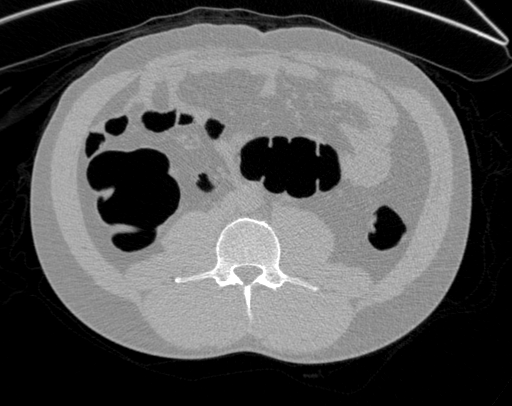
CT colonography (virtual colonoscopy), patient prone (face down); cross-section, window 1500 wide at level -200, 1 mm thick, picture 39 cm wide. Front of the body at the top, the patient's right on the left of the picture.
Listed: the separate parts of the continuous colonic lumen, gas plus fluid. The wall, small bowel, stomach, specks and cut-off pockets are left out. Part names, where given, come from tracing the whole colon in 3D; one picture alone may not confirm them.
In pixels: boxes by their left, top, right and bottom edges, outlines as x,y pairs in turn, points as (x, y).
Level: about 5 cm above the top of the iliac crests. Colon lumen: 3 pieces.
Cecum near the ascending colon, on the patient's right, at (l=87, t=149, r=179, b=250): 4.7 cm wide, gas-filled, no fluid. Sigmoid colon, on the patient's left, at (l=241, t=137, r=339, b=197): 3.6 cm wide, gas-filled, no fluid. Descending colon, on the patient's left, at outline (384,206,397,215,401,223,404,225,404,231,392,246,380,249,372,244,369,239,369,235,376,232,377,229,375,224,378,220,377,212): 1.9 cm wide, filled with gas.
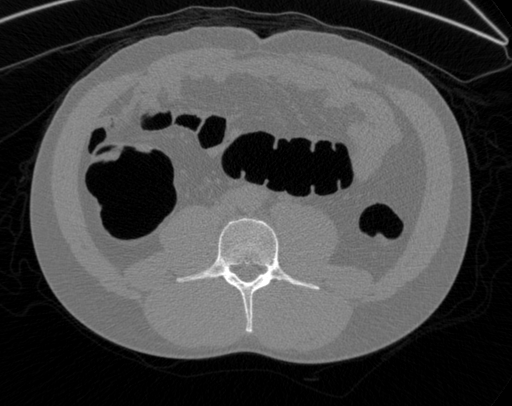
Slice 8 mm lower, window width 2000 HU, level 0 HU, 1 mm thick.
3 separate pieces of colon lumen.
Cecum near the ascending colon, on the patient's right, at (l=86, t=147, r=175, b=238): 5.5 cm wide, filled with gas. Sigmoid colon, on the patient's left, at (l=223, t=132, r=352, b=195): 3.6 cm wide, gas-filled, no fluid. Descending colon, on the patient's left, at (l=360, t=204, r=402, b=237): 2.1 cm wide, no fluid.
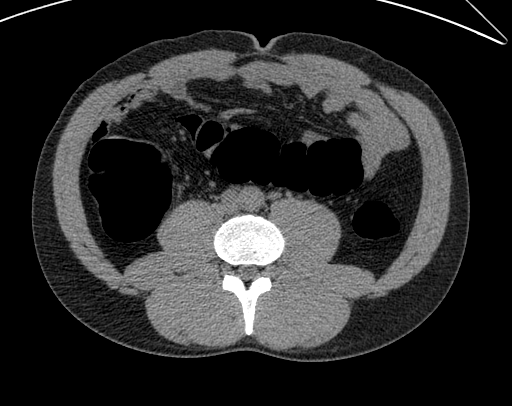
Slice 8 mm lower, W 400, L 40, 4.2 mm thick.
The open lumen of the colon shows in 3 places.
Cecum near the ascending colon, on the patient's right, at (l=90, t=140, r=169, b=240): 4.7 cm wide, filled with gas. Sigmoid colon, on the patient's left, at (l=218, t=129, r=361, b=194): 3.5 cm wide, gas only. Descending colon, on the patient's left, at (l=354, t=203, r=397, b=237): 2.5 cm wide, gas-filled, no fluid.